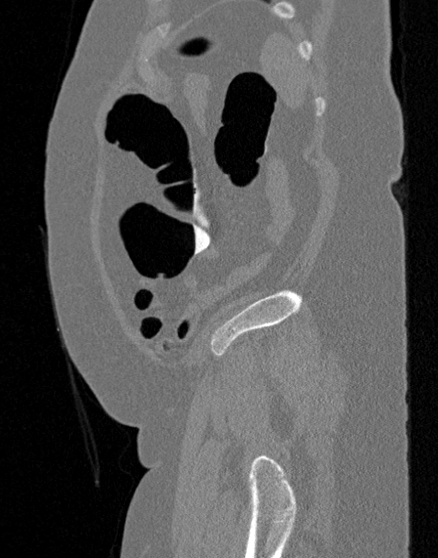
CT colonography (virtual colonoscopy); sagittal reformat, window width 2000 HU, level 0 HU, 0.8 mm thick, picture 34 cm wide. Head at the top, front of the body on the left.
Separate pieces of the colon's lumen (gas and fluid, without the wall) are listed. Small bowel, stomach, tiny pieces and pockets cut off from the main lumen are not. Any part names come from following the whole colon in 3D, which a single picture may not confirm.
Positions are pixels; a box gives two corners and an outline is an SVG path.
Position: supine (face up), as the fluid layers on the back side.
The plane lies 14 cm left of the midline. Colon lumen: 5 pieces.
1. Transverse colon: outline M137 94L164 105L180 124L186 137L191 177L161 182L157 174L171 162L151 167L134 151L119 146L118 139L113 142L107 139V118L115 103L125 95Z; 4.2 cm wide; no fluid.
2. Transverse colon: x1=120 y1=203 x2=209 y2=277; 4.5 cm wide; fluid fills about 10%, tagged (960 HU), up to 14 mm deep, fluid at x1=192 y1=223 x2=209 y2=253.
3. Transverse colon: outline M188 181L191 183L192 186L195 185L191 187L193 191H196L197 194L195 211L193 207H191L190 209H186L183 207L179 208L178 205L177 206L165 195V190L168 187L180 185Z; 1.8 cm wide; about 15% fluid, contrast-tagged, about 610 HU, up to 5 mm deep, fluid at x1=192 y1=191 x2=197 y2=211.
4. Splenic flexure: x1=182 y1=39 x2=206 y2=54; 1.1 cm wide; gas only.
5. Descending colon: x1=215 y1=73 x2=275 y2=185; 3.8 cm wide; gas-filled, no fluid.